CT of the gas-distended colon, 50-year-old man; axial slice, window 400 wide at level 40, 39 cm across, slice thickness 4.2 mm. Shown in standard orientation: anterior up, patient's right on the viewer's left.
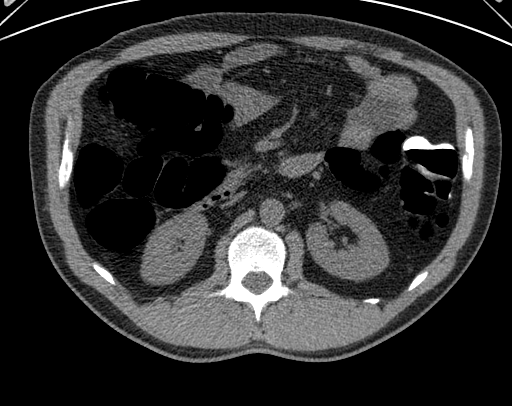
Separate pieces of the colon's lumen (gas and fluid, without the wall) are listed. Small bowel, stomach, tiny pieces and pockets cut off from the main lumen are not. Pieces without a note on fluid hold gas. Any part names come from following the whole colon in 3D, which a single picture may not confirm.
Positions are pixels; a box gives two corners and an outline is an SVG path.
The fluid lies against the anterior wall of the bowel, so the patient is prone (face down).
Level: about 12 cm above the top of the iliac crests. Colon lumen: 8 pieces.
| Part | Side | Place | Width | Content |
| --- | --- | --- | --- | --- |
| transverse colon near the hepatic flexure | on the patient's right | x1=75 y1=146 x2=121 y2=192 | 2.9 cm | gas |
| ascending colon near the hepatic flexure | on the patient's right | x1=87 y1=200 x2=153 y2=249 | 2.8 cm | gas |
| transverse colon | on the patient's right | x1=108 y1=69 x2=190 y2=128 | 3.5 cm | gas |
| transverse colon | on the patient's right | x1=191 y1=92 x2=203 y2=124 | 0.7 cm | gas |
| transverse colon | on the patient's right | x1=206 y1=98 x2=221 y2=120 | 1.2 cm | gas |
| descending colon | on the patient's left | x1=403 y1=170 x2=427 y2=189 | 1.2 cm | gas |
| descending colon | on the patient's left | x1=404 y1=191 x2=430 y2=211 | 1.2 cm | gas |
| descending colon | on the patient's left | outline M413 137L423 138L431 145L447 144L452 146L454 148L453 154L455 157L454 173L447 174L436 171L414 157L406 148L407 140Z | 2.1 cm | about 35% fluid, tagged (640 HU), up to 11 mm deep, fluid at x1=406 y1=137 x2=454 y2=151 |